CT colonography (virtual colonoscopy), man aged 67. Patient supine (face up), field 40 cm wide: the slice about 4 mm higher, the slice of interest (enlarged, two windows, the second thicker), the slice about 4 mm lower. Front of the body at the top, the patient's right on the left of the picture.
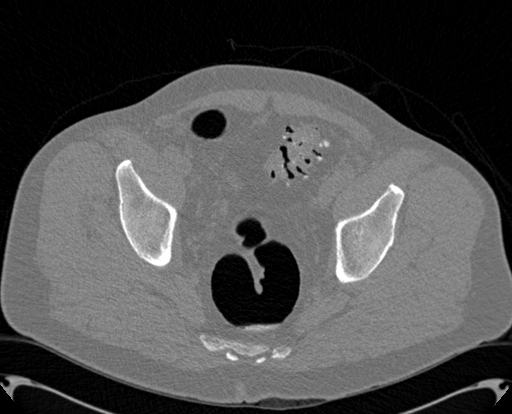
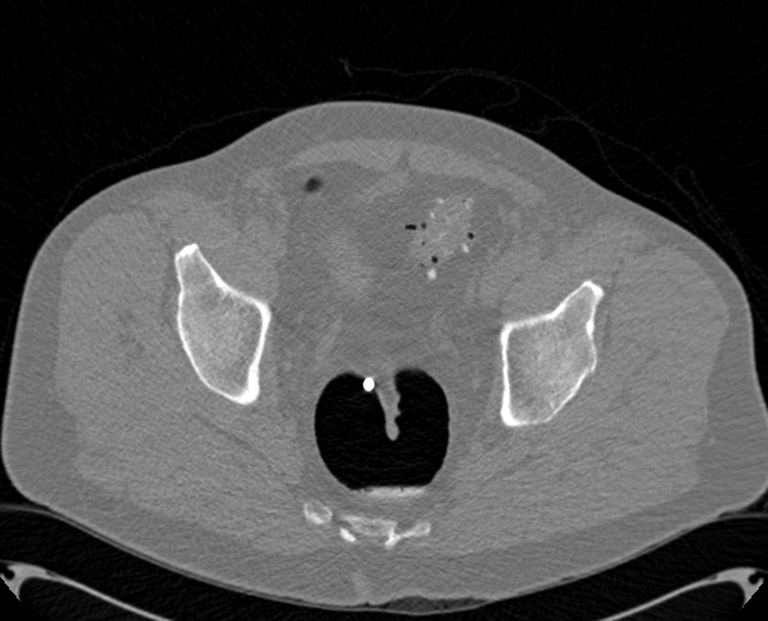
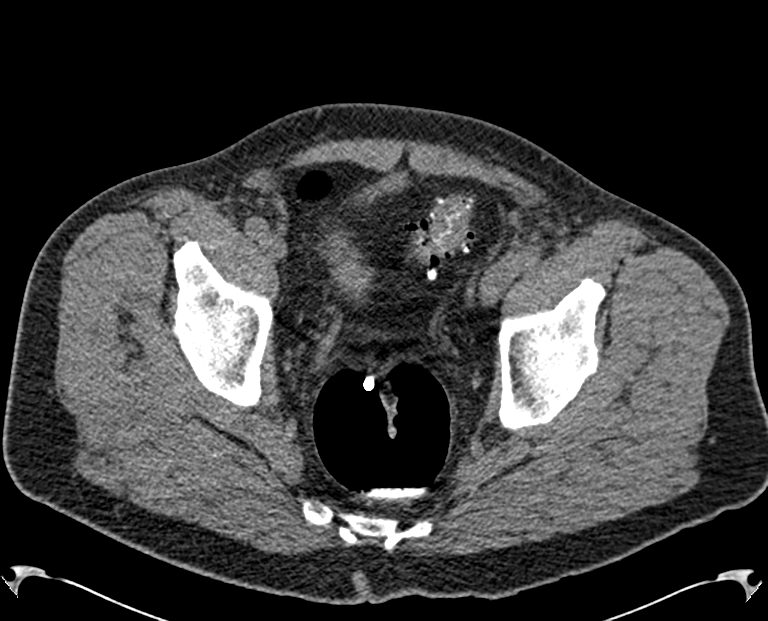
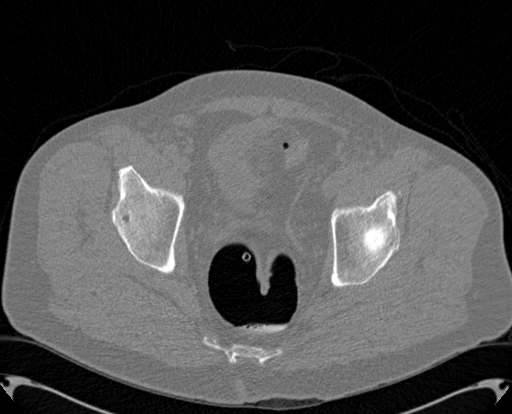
Level: about 12 cm below the iliac crests.
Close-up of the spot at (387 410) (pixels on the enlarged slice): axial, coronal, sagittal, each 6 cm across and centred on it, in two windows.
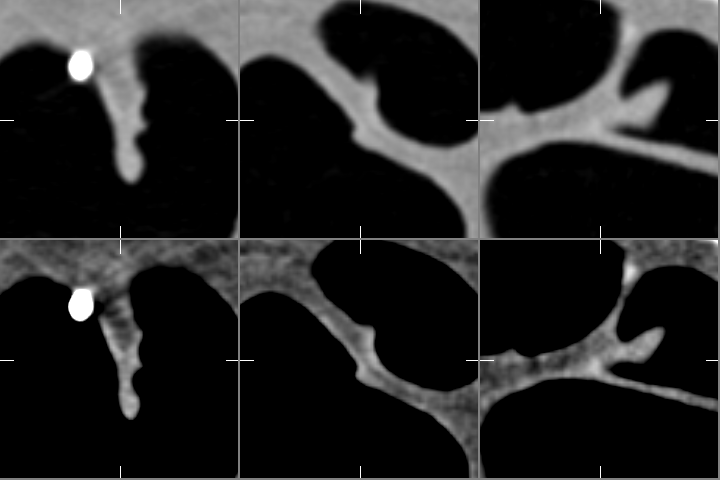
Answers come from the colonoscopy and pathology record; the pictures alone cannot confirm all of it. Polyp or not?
Likely a fold or residue; no polyp is recorded here or elsewhere in this colon.